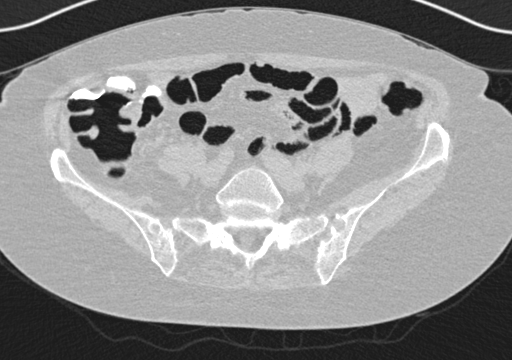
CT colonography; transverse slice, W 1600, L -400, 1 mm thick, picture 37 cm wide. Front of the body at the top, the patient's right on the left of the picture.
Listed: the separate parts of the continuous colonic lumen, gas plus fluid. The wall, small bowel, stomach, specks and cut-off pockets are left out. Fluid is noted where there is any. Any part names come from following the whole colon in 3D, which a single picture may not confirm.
Pixels: a box is [left, top, right, bottom], an outline [x, y, x, y, ...], a point [x, y].
The fluid lies against the front wall of the bowel, so the patient is prone (face down).
The slice lies about 4 cm below the top of the iliac crests. Colon lumen: 2 pieces.
1. Cecum near the ascending colon, on the patient's right: outline [113, 77, 119, 78, 119, 89, 114, 93, 128, 100, 120, 106, 117, 114, 130, 121, 118, 123, 116, 127, 123, 133, 133, 133, 134, 139, 130, 153, 125, 158, 104, 160, 91, 147, 84, 146, 78, 138, 85, 136, 94, 140, 100, 132, 99, 127, 92, 124, 87, 129, 74, 131, 70, 124, 70, 117, 90, 116, 95, 111, 94, 107, 71, 110, 68, 104, 72, 100, 72, 94, 83, 89, 101, 96, 109, 94, 107, 84]; 2.2 cm wide; about 15% fluid, tagged (2500 HU), up to 9 mm deep, fluid at [107, 77, 119, 92] and [71, 89, 100, 101].
2. Sigmoid colon, on the patient's left: outline [394, 82, 401, 82, 406, 89, 418, 91, 421, 95, 419, 104, 413, 107, 405, 106, 400, 111, 400, 113, 393, 113, 390, 110, 390, 107, 383, 101, 382, 98, 387, 94, 391, 88, 391, 84]; 1.6 cm wide.